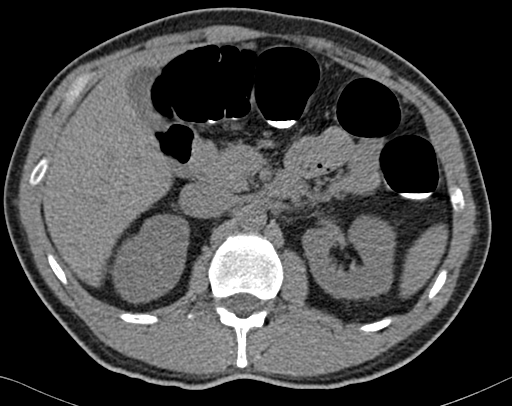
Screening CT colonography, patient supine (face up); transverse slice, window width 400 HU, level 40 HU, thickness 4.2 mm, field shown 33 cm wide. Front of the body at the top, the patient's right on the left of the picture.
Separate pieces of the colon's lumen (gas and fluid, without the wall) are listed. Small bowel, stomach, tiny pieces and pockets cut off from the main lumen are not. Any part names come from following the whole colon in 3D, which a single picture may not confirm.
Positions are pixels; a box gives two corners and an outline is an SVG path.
The slice lies about 11 cm above the top of the iliac crests. 4 separate pieces of colon lumen.
| Part | Side | Place | Width | Content |
| --- | --- | --- | --- | --- |
| right colic (hepatic) flexure | near the midline | x1=153 y1=46 x2=254 y2=120 | 3.8 cm | gas-filled, no fluid |
| transverse colon near the right colic (hepatic) flexure | on the patient's left | x1=257 y1=49 x2=317 y2=126 | 3.7 cm | fluid fills about 5%, contrast-tagged, about 1380 HU, up to 5 mm deep, fluid at x1=269 y1=119 x2=294 y2=126 |
| transverse colon near the splenic flexure | on the patient's left | x1=338 y1=80 x2=398 y2=135 | 3.5 cm | gas-filled, no fluid |
| descending colon near the splenic flexure | on the patient's left | x1=383 y1=137 x2=436 y2=198 | 3.2 cm | 5% of it is fluid, contrast-tagged, about 520 HU, up to 5 mm deep, fluid at x1=400 y1=191 x2=431 y2=198 |
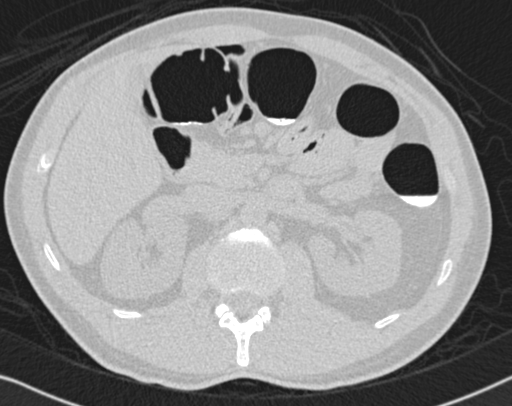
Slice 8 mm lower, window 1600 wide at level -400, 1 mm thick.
Colon lumen: 5 pieces.
| Part | Side | Place | Width | Content |
| --- | --- | --- | --- | --- |
| ascending colon near the right colic (hepatic) flexure | on the patient's right | x1=143 y1=91 x2=155 y2=115 | 0.4 cm | gas-filled, no fluid |
| right colic (hepatic) flexure running into the ascending colon | on the patient's right | x1=151 y1=49 x2=241 y2=125 | 3.9 cm | under 5% fluid, tagged bright, near 220 HU, up to 3 mm deep, fluid at x1=182 y1=121 x2=202 y2=125 |
| transverse colon | near the midline | x1=248 y1=49 x2=315 y2=124 | 4.1 cm | fluid fills about 5%, contrast-tagged, about 680 HU, up to 6 mm deep, fluid at x1=267 y1=116 x2=295 y2=124 |
| transverse colon | on the patient's left | x1=337 y1=85 x2=398 y2=136 | 3.2 cm | gas-filled, no fluid |
| descending colon near the splenic flexure | on the patient's left | x1=383 y1=144 x2=437 y2=206 | 3.2 cm | about 15% fluid, tagged (850 HU), up to 8 mm deep, fluid at x1=401 y1=194 x2=436 y2=206 |
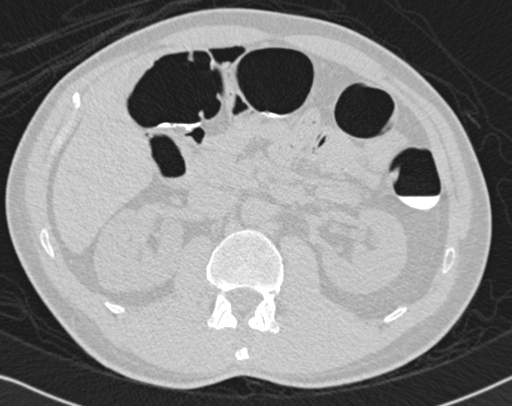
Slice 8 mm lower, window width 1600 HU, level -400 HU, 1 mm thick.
4 separate pieces of colon lumen.
| Part | Side | Place | Width | Content |
| --- | --- | --- | --- | --- |
| right colic (hepatic) flexure running into the ascending colon | on the patient's right | x1=128 y1=52 x2=221 y2=128 | 4.1 cm | a little fluid, contrast-tagged, about 720 HU, up to 4 mm deep, fluid at x1=159 y1=122 x2=197 y2=128 |
| transverse colon | near the midline | x1=237 y1=48 x2=312 y2=117 | 4.2 cm | under 5% fluid, tagged bright, near 300 HU, up to 5 mm deep, fluid at x1=261 y1=110 x2=283 y2=117 |
| transverse colon | on the patient's left | x1=335 y1=84 x2=393 y2=137 | 3.2 cm | gas-filled, no fluid |
| descending colon near the splenic flexure | on the patient's left | x1=391 y1=149 x2=439 y2=209 | 2.7 cm | 20% of it is fluid, tagged (860 HU), up to 10 mm deep, fluid at x1=399 y1=194 x2=438 y2=209 |